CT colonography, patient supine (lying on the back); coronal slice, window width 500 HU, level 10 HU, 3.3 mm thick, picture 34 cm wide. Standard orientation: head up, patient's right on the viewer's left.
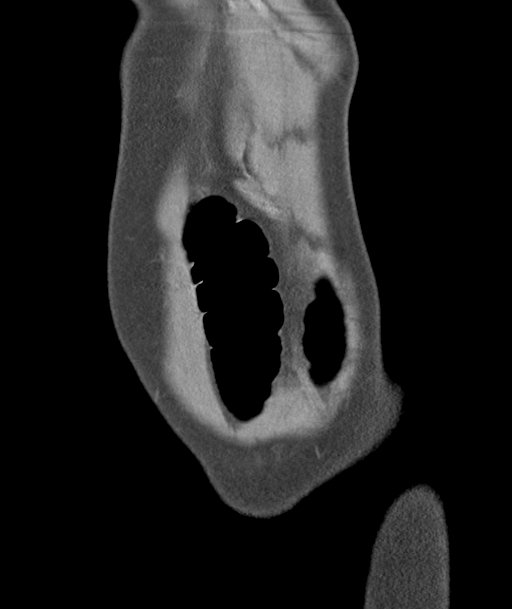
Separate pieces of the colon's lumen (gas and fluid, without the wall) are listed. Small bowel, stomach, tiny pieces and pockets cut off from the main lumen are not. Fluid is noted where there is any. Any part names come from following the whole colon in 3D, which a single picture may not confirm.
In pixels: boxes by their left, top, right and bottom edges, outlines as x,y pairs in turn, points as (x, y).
Colon lumen: 2 pieces.
Transverse colon near the right colic (hepatic) flexure, near the midline, at (l=188, t=199, r=281, b=414): 4.5 cm wide. Transverse colon, on the patient's left, at (l=306, t=300, r=339, b=372): 2.2 cm wide.